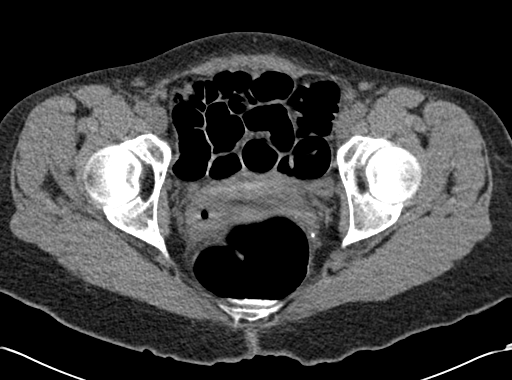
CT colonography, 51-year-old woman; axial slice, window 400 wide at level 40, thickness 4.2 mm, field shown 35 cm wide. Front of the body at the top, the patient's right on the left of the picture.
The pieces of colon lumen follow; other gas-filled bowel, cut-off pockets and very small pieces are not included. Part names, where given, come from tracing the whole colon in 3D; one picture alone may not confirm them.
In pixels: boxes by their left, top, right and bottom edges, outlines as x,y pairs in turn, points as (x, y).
Patient supine (lying on the back): fluid settles along the back wall.
Level: about 14 cm below the iliac crests. 2 separate pieces of colon lumen.
1. Rectum near the sigmoid colon, across the midline: (l=196, t=222, r=307, b=316); 4.1 cm wide; 15% of it is fluid, about 190 HU, up to 16 mm deep, fluid at (l=221, t=294, r=287, b=316).
2. Sigmoid colon, on the patient's left: (l=299, t=83, r=337, b=134); 2.0 cm wide; gas only.